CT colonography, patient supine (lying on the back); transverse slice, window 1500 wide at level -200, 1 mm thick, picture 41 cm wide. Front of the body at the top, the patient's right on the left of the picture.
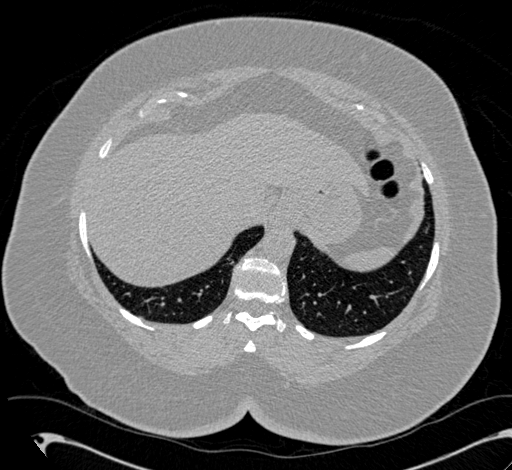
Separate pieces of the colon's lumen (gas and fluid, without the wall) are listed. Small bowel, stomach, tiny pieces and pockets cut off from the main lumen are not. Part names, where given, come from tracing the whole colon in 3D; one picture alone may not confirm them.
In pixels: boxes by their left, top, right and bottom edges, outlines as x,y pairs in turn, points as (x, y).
Height: about 17 cm above the iliac crests. Colon lumen: 2 pieces.
| Part | Side | Place | Width | Content |
| --- | --- | --- | --- | --- |
| colon | on the patient's left | (l=371, t=160, r=392, b=179) | 1.4 cm | filled with gas |
| colon | on the patient's left | (l=383, t=181, r=397, b=196) | 1.1 cm | no fluid |
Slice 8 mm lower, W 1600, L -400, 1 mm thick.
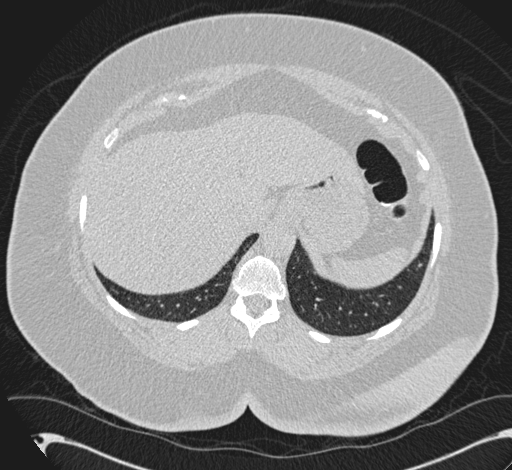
Colon lumen: one piece.
| Part | Side | Place | Width | Content |
| --- | --- | --- | --- | --- |
| colon | on the patient's left | outline (371,140,381,144,388,151,398,164,404,178,405,193,396,200,386,202,377,199,373,188,383,181,369,182,365,176,367,169,359,165,358,148,362,143) | 2.4 cm | gas only |
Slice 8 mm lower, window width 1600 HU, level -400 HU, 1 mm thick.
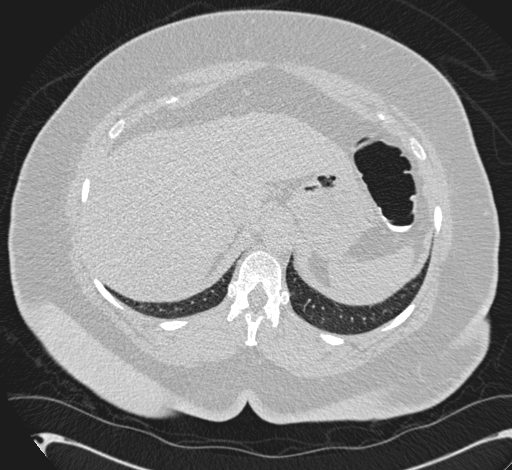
The open lumen of the colon shows in one place.
| Part | Side | Place | Width | Content |
| --- | --- | --- | --- | --- |
| colon | on the patient's left | outline (376,142,397,148,399,156,404,157,410,166,402,172,409,174,413,181,414,193,408,197,412,202,409,212,412,224,402,231,389,225,394,220,383,214,355,162,356,152) | 3.3 cm | fluid fills about 5%, tagged (870 HU), fluid at (l=389, t=221, r=410, b=231) |